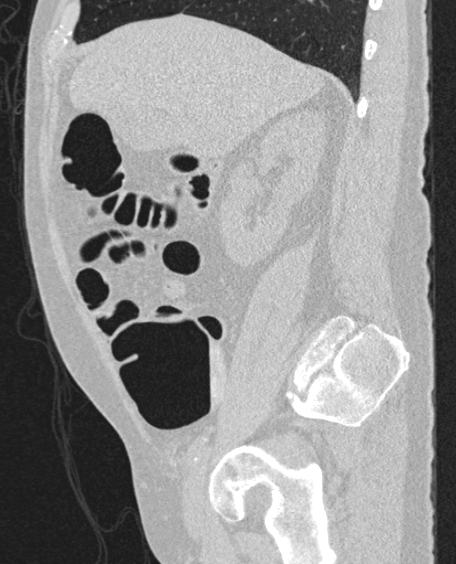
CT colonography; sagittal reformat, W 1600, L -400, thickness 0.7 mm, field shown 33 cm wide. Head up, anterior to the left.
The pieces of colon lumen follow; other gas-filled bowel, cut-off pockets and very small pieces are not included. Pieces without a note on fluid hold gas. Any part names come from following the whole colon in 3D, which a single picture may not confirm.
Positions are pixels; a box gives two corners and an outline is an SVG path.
Position: supine, as the fluid layers on the posterior side.
The plane lies 6 cm right of the midline. The open lumen of the colon shows in 8 places.
Transverse colon at x1=62 y1=114 x2=123 y2=195: 3.4 cm wide. Transverse colon at x1=103 y1=195 x2=117 y2=212: 0.7 cm wide. Cecum at x1=112 y1=320 x2=227 y2=428: 6.4 cm wide, 10% of it is fluid, about 120 HU, up to 14 mm deep, fluid at x1=208 y1=351 x2=227 y2=407. Transverse colon at x1=115 y1=193 x2=134 y2=224: 1.2 cm wide. Transverse colon near the hepatic flexure at x1=138 y1=199 x2=151 y2=225: 0.7 cm wide. Transverse colon near the hepatic flexure at x1=152 y1=204 x2=161 y2=226: 0.5 cm wide. Cecum at x1=157 y1=306 x2=180 y2=314: 0.5 cm wide. Transverse colon near the hepatic flexure at x1=166 y1=210 x2=175 y2=225: 0.7 cm wide.